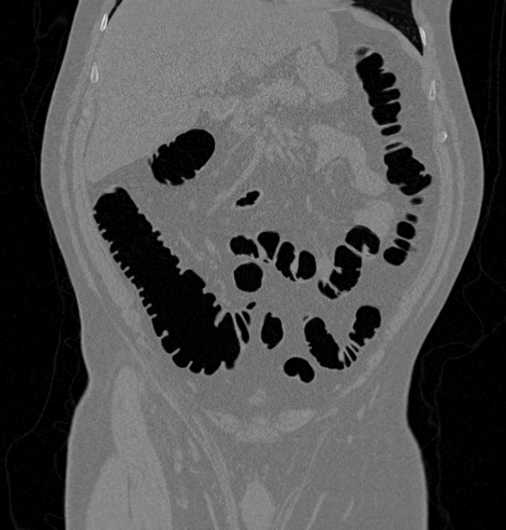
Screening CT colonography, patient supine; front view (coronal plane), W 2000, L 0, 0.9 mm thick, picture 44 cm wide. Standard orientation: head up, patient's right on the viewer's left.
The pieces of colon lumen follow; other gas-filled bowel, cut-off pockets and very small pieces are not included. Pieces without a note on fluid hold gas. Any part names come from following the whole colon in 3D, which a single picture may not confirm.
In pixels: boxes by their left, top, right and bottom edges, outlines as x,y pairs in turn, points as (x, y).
13 separate pieces of colon lumen.
1. Stretch from the ascending colon to the cecum, on the patient's right: outline (117,188,177,258,178,274,191,270,204,283,201,292,214,296,211,305,220,309,213,325,229,313,239,347,232,366,222,359,212,373,204,367,194,372,191,359,185,366,173,359,179,347,168,352,162,345,169,332,155,331,157,314,148,313,151,303,143,304,144,288,126,275,129,265,122,268,116,261,119,251,111,251,114,241,103,237,107,230,94,217,99,198); 4.5 cm wide.
2. Transverse colon running into the hepatic flexure, on the patient's right: outline (192,129,202,129,210,134,214,143,211,154,198,169,193,170,192,177,186,178,182,175,180,177,182,182,176,184,167,178,163,179,165,182,160,182,152,169,153,156,157,158,160,154,158,149,162,145,168,147,178,136); 3.1 cm wide.
3. Sigmoid colon, near the midline: (l=234, t=263, r=261, b=291); 2.2 cm wide.
4. Cecum, near the midline: (l=236, t=314, r=248, b=342); 0.6 cm wide.
5. Sigmoid colon, near the midline: outline (268,313,270,313,270,316,272,318,279,319,282,333,281,338,274,346,270,348,268,347,269,344,263,341,261,333); 1.7 cm wide.
6. Sigmoid colon, on the patient's left: outline (293,358,302,359,308,363,313,372,313,376,310,380,307,382,302,380,299,373,295,373,293,375,286,373,284,369,285,363); 1.3 cm wide.
7. Sigmoid colon, on the patient's left: outline (315,318,322,320,325,332,331,335,338,347,337,359,342,362,342,368,322,365,310,351,312,347,309,346,310,342,306,339,305,327,310,320); 2.1 cm wide.
8. Sigmoid colon, on the patient's left: outline (362,306,370,306,377,309,379,314,379,325,373,328,373,333,370,337,363,337,363,345,359,345,350,337,350,333,356,332,356,330,354,329,354,324,357,319,356,314,359,308); 2.0 cm wide.
9. Descending colon running into the left colic (splenic) flexure, on the patient's left: outline (373,53,378,54,381,58,381,65,378,69,382,70,379,73,381,75,392,74,395,78,391,86,384,87,381,90,398,90,397,98,383,103,398,102,399,104,399,110,395,115,396,120,392,122,378,123,372,114,375,107,370,103,369,93,357,71,357,64); 1.8 cm wide.
10. Descending colon, on the patient's left: (l=382, t=125, r=399, b=134); 0.6 cm wide.
11. Descending colon, on the patient's left: outline (407,147,411,151,410,155,423,166,423,169,418,174,422,177,427,174,430,177,426,185,409,195,401,189,406,183,389,181,387,177,389,167,384,158,387,154); 2.5 cm wide.
12. Junction of the sigmoid and descending colon, on the patient's left: outline (396,239,404,240,409,245,407,250,404,251,406,254,404,255,402,262,399,264,392,264,385,259,385,251,391,247,403,251,405,250,396,243); 1.4 cm wide.
13. Descending colon, on the patient's left: (l=398, t=222, r=414, b=238); 1.2 cm wide.